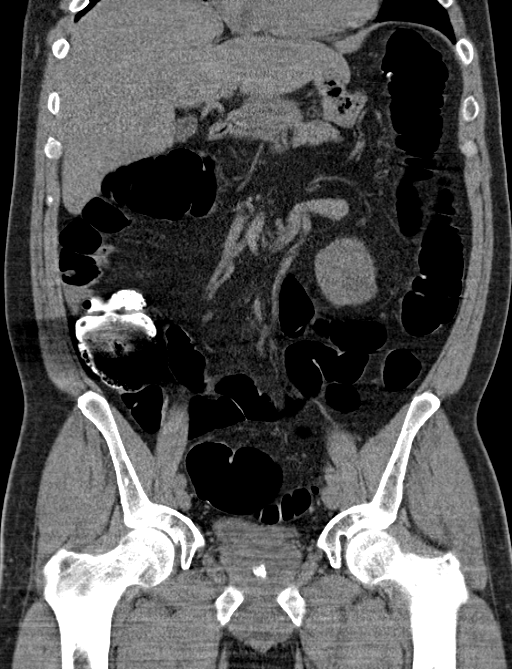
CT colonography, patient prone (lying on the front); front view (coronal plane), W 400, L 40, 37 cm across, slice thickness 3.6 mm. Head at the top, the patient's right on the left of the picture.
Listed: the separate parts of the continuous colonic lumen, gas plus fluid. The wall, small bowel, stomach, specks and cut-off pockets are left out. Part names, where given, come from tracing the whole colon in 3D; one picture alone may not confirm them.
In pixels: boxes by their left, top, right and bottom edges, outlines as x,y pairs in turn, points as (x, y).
The open lumen of the colon shows in 11 places.
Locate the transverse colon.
Transverse colon running into the hepatic flexure, on the patient's right, outline (122,169,124,169,127,172,129,171,129,169,131,169,131,171,126,179,126,192,124,198,122,201,118,201,115,197,115,179,117,173), 0.8 cm wide, filled with gas; on the patient's right, (l=129, t=150, r=211, b=218), 3.8 cm wide, gas-filled, no fluid; left colic (splenic) flexure running into the transverse colon, on the patient's left, (l=383, t=31, r=446, b=151), 3.2 cm wide, filled with gas; on the patient's left, (l=401, t=188, r=414, b=228), 0.9 cm wide, no fluid.
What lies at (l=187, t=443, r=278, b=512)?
Sigmoid colon near the rectum, 3.4 cm wide, no fluid.
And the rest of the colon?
Cecum, on the patient's right, (l=76, t=290, r=161, b=387), 4.8 cm wide, both gas and fluid.
Sigmoid colon, near the midline, (l=263, t=510, r=277, b=522), 0.8 cm wide, no fluid.
Sigmoid colon, near the midline, (l=282, t=497, r=292, b=517), 0.7 cm wide, filled with gas.
Sigmoid colon, on the patient's left, (l=294, t=492, r=308, b=513), 1.1 cm wide, gas only.
Junction of the sigmoid and descending colon, on the patient's left, (l=385, t=351, r=418, b=389), 2.1 cm wide, gas only.
Descending colon, on the patient's left, (l=403, t=234, r=461, b=332), 2.8 cm wide, gas-filled, no fluid.